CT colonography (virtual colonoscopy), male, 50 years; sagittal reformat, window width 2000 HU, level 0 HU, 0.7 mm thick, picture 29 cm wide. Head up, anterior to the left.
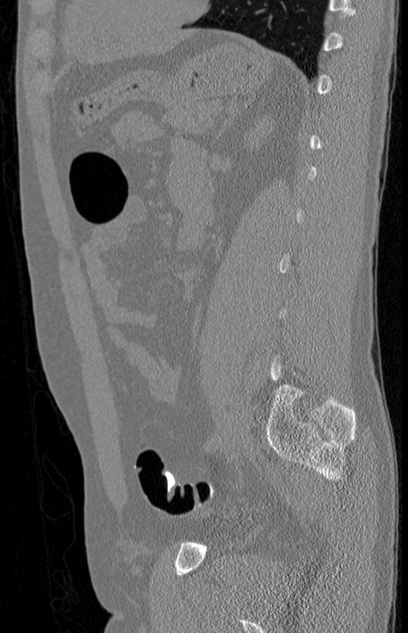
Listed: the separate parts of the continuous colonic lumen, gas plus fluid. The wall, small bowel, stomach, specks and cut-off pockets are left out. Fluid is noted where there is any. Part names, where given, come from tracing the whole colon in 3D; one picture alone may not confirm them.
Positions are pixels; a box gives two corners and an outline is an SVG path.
Position: supine (face up), as the fluid layers on the back side.
The plane lies 4 cm left of the midline. Colon lumen: 3 pieces.
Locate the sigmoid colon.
Outline M145 451L154 452L162 466L170 472L174 479V484L166 492V501L169 503L172 500L176 487H179V495L183 499L184 486L189 485L193 501L191 509L172 514L151 502L143 490L139 477L143 468L137 466L139 455Z, 2.2 cm wide, fluid fills about 10%, tagged (1760 HU), up to 10 mm deep, fluid at x1=161 y1=469 x2=174 y2=491; x1=197 y1=483 x2=213 y2=501, 1.0 cm wide, about 25% fluid, contrast-tagged, about 480 HU, up to 5 mm deep, fluid at x1=207 y1=484 x2=213 y2=497.
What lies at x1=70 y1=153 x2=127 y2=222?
Transverse colon, 3.9 cm wide.